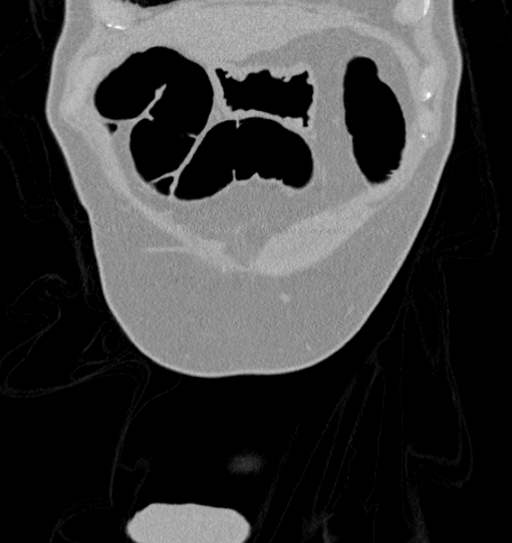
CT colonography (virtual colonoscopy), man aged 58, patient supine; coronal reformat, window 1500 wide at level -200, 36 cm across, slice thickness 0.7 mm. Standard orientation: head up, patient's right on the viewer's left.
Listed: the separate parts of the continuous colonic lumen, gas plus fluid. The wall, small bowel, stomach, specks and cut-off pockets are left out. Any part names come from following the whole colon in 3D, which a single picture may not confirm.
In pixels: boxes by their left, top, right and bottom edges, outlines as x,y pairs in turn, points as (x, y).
Colon lumen: 4 pieces.
1. Transverse colon running into the right colic (hepatic) flexure, on the patient's right: outline (153,47,174,50,200,66,211,86,212,102,199,133,188,132,194,140,178,166,148,181,136,166,131,134,141,120,154,119,150,110,167,84,164,82,154,90,153,98,138,115,128,118,103,116,95,95,99,85,131,55); 3.8 cm wide; gas only.
2. Transverse colon, on the patient's right: (l=155, t=177, r=172, b=194); 0.8 cm wide; gas-filled, no fluid.
3. Transverse colon, near the midline: outline (248,118,272,120,303,140,311,159,308,180,294,186,286,184,282,177,264,177,256,171,238,180,232,168,232,179,217,191,200,198,179,198,175,194,179,178,207,132,232,120,237,129,242,124,240,120); 3.8 cm wide; gas only.
4. Transverse colon, on the patient's left: (l=344, t=57, r=404, b=181); 3.9 cm wide; gas only.